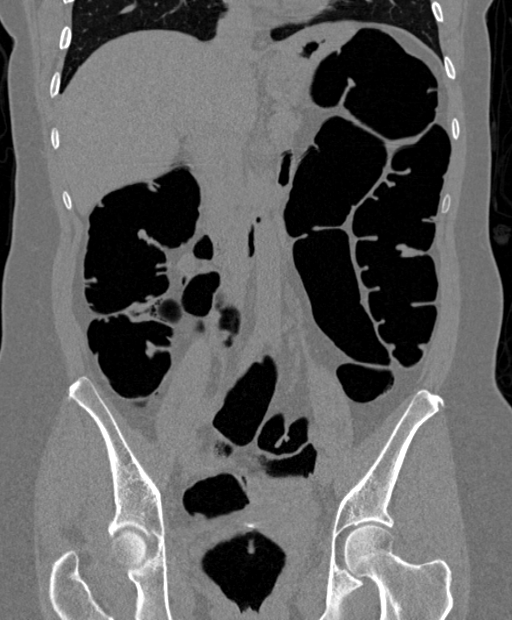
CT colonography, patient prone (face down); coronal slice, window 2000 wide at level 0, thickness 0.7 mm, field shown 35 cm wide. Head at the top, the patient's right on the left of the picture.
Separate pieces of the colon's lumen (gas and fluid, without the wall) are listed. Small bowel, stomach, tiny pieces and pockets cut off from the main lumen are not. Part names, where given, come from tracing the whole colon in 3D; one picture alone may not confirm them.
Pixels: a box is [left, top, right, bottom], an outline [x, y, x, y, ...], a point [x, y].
The open lumen of the colon shows in 10 places.
1. Colon, on the patient's right: outline [181, 168, 190, 173, 199, 193, 192, 235, 178, 246, 169, 247, 144, 228, 136, 233, 139, 240, 163, 252, 165, 261, 157, 262, 154, 268, 165, 270, 154, 275, 166, 277, 165, 291, 157, 296, 146, 294, 145, 301, 134, 300, 117, 311, 93, 310, 85, 291, 98, 279, 86, 278, 84, 265, 94, 208, 103, 207, 106, 195, 126, 186, 142, 183, 149, 191, 157, 192, 155, 186, 161, 185, 154, 180]; 4.1 cm wide; no fluid.
2. Colon, on the patient's right: [87, 315, 171, 397]; 3.3 cm wide; no fluid.
3. Colon, on the patient's right: [161, 301, 177, 319]; 1.0 cm wide; no fluid.
4. Colon, on the patient's right: [183, 475, 248, 517]; 2.6 cm wide; gas-filled, no fluid.
5. Rectum, near the midline: outline [247, 533, 262, 535, 284, 556, 275, 581, 258, 609, 252, 609, 248, 604, 241, 611, 236, 601, 227, 597, 206, 572, 203, 561, 208, 551, 218, 544]; 4.3 cm wide; gas-filled, no fluid.
6. Colon, near the midline: outline [265, 357, 271, 359, 274, 366, 274, 389, 251, 440, 239, 445, 214, 426, 213, 421, 228, 393, 254, 363, 262, 364]; 2.8 cm wide; gas only.
7. Colon, on the patient's left: outline [335, 116, 378, 138, 385, 150, 385, 163, 375, 182, 350, 205, 340, 225, 314, 225, 311, 229, 340, 229, 347, 235, 358, 303, 387, 352, 387, 364, 356, 360, 317, 324, 293, 254, 294, 243, 308, 234, 290, 235, 284, 218, 298, 166, 310, 147, 320, 151, 315, 137, 323, 124]; 4.5 cm wide; gas only.
8. Colon, on the patient's left: outline [360, 29, 377, 29, 391, 37, 406, 54, 421, 60, 435, 79, 436, 86, 425, 91, 436, 92, 433, 119, 420, 132, 390, 139, 357, 118, 344, 105, 348, 92, 356, 85, 349, 76, 335, 105, 322, 106, 313, 99, 312, 85, 322, 60, 333, 52, 338, 56, 343, 45]; 5.0 cm wide; no fluid.
9. Colon, on the patient's left: [337, 364, 393, 401]; 2.3 cm wide; gas only.
10. Colon, on the patient's left: outline [434, 124, 445, 131, 450, 151, 436, 212, 420, 220, 434, 223, 432, 241, 426, 250, 404, 242, 394, 248, 402, 258, 431, 258, 435, 297, 409, 305, 434, 306, 436, 314, 428, 340, 416, 344, 420, 357, 404, 365, 393, 355, 396, 344, 379, 333, 385, 319, 376, 320, 371, 312, 369, 293, 380, 286, 365, 285, 361, 273, 369, 266, 360, 267, 356, 257, 358, 241, 378, 236, 356, 235, 353, 221, 366, 199, 379, 199, 376, 188, 396, 185, 388, 174, 411, 172, 392, 168, 392, 158]; 3.5 cm wide; no fluid.